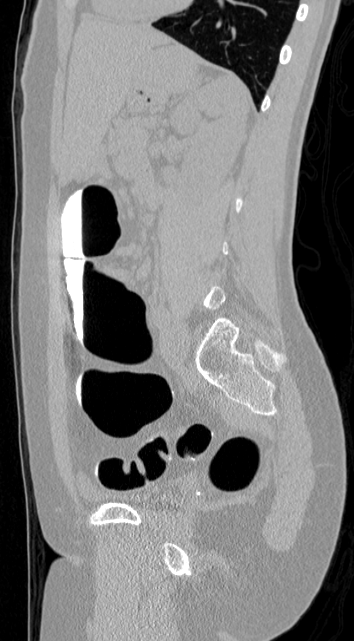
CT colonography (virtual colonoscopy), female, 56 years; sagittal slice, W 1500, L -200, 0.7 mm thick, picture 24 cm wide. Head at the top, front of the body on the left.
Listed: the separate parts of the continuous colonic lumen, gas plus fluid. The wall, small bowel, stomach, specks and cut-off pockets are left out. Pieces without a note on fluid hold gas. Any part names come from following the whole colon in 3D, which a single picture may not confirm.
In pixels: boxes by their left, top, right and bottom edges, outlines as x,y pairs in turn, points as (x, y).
The fluid lies against the front wall of the bowel, so the patient is prone (face down).
The plane lies 4 cm left of the midline. Colon lumen: 6 pieces.
Transverse colon at outline (92,185,110,192,119,235,108,252,85,255,84,261,91,263,95,272,121,283,143,302,151,351,137,363,122,363,93,353,80,343,74,324,74,302,68,289,65,262,76,259,63,254,62,234,68,230,62,227,61,216,68,198): 4.7 cm wide, 25% of it is fluid, contrast-tagged, about 1540 HU, up to 18 mm deep, fluid at (l=61, t=189, r=86, b=343). Transverse colon at (l=76, t=371, r=171, b=436): 4.2 cm wide, a little fluid, contrast-tagged, about 710 HU, up to 5 mm deep, fluid at (l=76, t=375, r=83, b=402). Sigmoid colon at (l=99, t=458, r=143, b=489): 1.6 cm wide. Sigmoid colon at outline (157,438,161,438,165,443,167,452,166,453,162,449,158,449,156,452,158,456,163,460,165,466,160,475,153,479,149,479,146,475,146,467,143,460,138,454,144,446,152,443): 1.2 cm wide. Sigmoid colon at outline (196,424,204,426,204,428,209,431,210,438,208,443,202,451,197,453,188,450,188,447,187,446,186,448,185,446,185,451,184,449,183,455,181,456,177,451,177,443,190,427): 1.6 cm wide. Rectum near the sigmoid colon at (l=210, t=438, r=258, b=490): 2.9 cm wide.